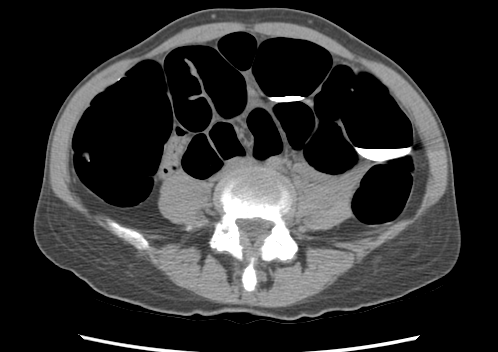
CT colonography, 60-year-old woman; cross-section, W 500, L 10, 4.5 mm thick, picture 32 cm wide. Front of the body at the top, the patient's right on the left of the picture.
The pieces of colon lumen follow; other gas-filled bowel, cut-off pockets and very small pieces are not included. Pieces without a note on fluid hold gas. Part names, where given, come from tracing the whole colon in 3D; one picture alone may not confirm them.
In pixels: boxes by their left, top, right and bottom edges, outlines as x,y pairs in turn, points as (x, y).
The fluid lies against the back wall of the bowel, so the patient is supine (lying on the back).
The slice lies at the iliac crests. Colon lumen: 6 pieces.
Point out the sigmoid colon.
On the patient's left, (l=305, t=125, r=354, b=172), 2.5 cm wide.
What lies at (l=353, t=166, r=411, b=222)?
Descending colon near the sigmoid colon, 3.0 cm wide.
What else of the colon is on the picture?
Ascending colon near the cecum, on the patient's right, (l=73, t=79, r=171, b=205), 4.7 cm wide.
Cecum near the ascending colon, on the patient's right, outline (144,62,153,62,159,67,164,88,140,80,127,73,139,64), 1.4 cm wide.
Transverse colon, near the midline, (l=253, t=39, r=330, b=100), 4.0 cm wide, about 5% fluid, tagged (2380 HU), up to 4 mm deep, fluid at (l=272, t=95, r=302, b=100).
Transverse colon, on the patient's left, (l=343, t=76, r=411, b=159), 3.7 cm wide, about 15% fluid, tagged (1440 HU), up to 9 mm deep, fluid at (l=357, t=146, r=408, b=159).